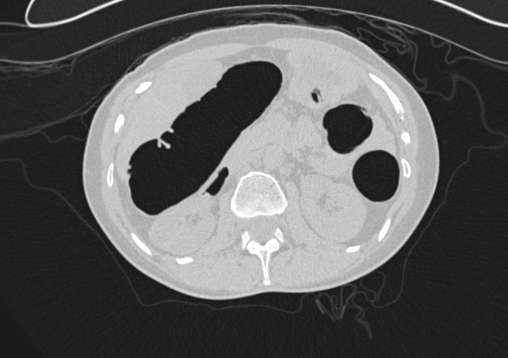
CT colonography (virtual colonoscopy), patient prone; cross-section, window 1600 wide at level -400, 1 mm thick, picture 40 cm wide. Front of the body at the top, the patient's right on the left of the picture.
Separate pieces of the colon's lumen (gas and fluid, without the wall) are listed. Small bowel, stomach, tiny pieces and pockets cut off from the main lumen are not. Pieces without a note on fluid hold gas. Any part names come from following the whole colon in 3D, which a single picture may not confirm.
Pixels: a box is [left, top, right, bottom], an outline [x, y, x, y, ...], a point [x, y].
The slice lies about 10 cm above the iliac crests. The open lumen of the colon shows in 3 places.
Transverse colon running into the hepatic flexure, on the patient's right, at outline [250, 62, 271, 63, 280, 72, 279, 88, 269, 103, 239, 132, 195, 191, 154, 214, 138, 207, 132, 198, 128, 171, 136, 150, 155, 139, 158, 148, 163, 145, 169, 149, 171, 145, 161, 136, 174, 132, 173, 123, 186, 108, 216, 88, 229, 69]: 4.6 cm wide. Transverse colon, on the patient's left, at [323, 105, 371, 152]: 3.1 cm wide. Descending colon, on the patient's left, at [353, 151, 398, 200]: 3.5 cm wide.